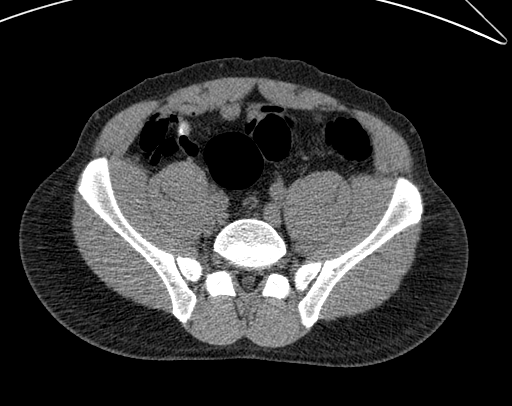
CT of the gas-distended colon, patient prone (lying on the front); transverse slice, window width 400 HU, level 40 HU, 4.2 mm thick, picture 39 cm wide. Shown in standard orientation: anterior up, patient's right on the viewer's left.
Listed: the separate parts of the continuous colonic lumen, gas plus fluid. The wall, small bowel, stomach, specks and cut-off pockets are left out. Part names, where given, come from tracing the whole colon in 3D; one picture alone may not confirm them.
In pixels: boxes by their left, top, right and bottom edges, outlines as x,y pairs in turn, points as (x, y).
Level: about 4 cm below the iliac crests. Colon lumen: 3 pieces.
| Part | Side | Place | Width | Content |
| --- | --- | --- | --- | --- |
| sigmoid colon | near the midline | (l=206, t=134, r=261, b=187) | 3.5 cm | filled with gas |
| sigmoid colon | near the midline | (l=257, t=116, r=289, b=153) | 2.2 cm | filled with gas |
| junction of the sigmoid and descending colon | on the patient's left | outline (339,119,355,121,365,135,367,143,360,154,355,157,350,157,347,151,341,152,339,150,340,146,337,143,334,145,333,139,328,134,329,129,333,127) | 2.1 cm | no fluid |